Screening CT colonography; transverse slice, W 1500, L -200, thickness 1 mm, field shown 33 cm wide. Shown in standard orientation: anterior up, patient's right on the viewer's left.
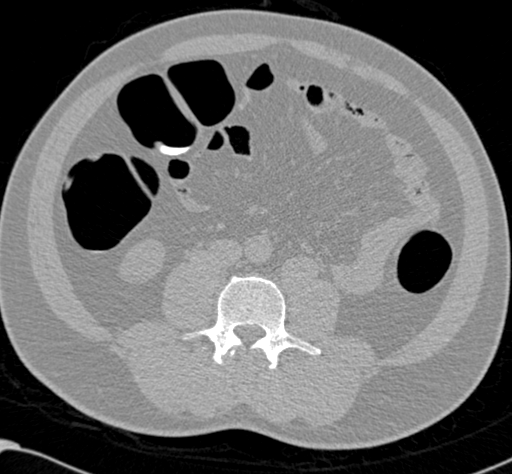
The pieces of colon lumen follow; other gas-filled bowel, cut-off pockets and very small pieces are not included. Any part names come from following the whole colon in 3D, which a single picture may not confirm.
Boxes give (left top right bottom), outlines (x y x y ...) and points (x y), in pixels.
Patient supine (lying on the back): fluid settles along the posterior wall.
Level: about 4 cm above the top of the iliac crests. 5 separate pieces of colon lumen.
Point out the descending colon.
On the patient's left, (398 231 451 292), 3.1 cm wide, no fluid.
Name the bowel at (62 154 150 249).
Ascending colon, 4.9 cm wide, gas-filled, no fluid.
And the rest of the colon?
Transverse colon, on the patient's right, outline (149 75 161 78 172 102 194 128 192 142 186 150 177 154 162 152 159 140 155 140 151 147 142 144 120 113 118 96 124 86), 3.4 cm wide, about 5% fluid, tagged (870 HU), up to 9 mm deep, fluid at (159 141 188 154).
Cecum-ascending junction, on the patient's right, outline (133 158 141 160 151 167 154 171 157 178 157 187 155 193 151 191 148 185 141 178 132 161), 1.0 cm wide, gas only.
Transverse colon, on the patient's right, (168 60 234 125), 3.1 cm wide, no fluid.